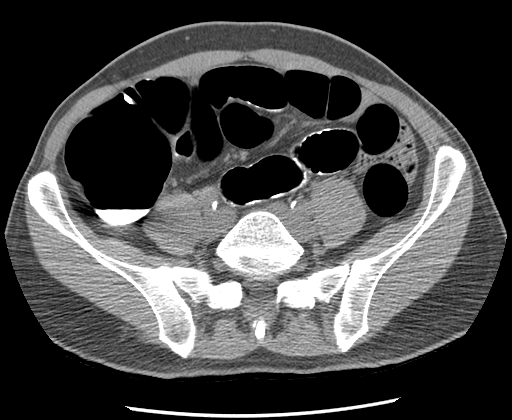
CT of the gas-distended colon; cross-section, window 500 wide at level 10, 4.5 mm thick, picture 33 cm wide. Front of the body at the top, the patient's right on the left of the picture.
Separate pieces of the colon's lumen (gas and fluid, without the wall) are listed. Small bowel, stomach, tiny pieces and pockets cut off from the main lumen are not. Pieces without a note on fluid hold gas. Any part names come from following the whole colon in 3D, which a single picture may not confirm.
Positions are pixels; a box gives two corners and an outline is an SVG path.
Patient supine (lying on the back): fluid settles along the posterior wall.
The slice lies about 5 cm below the iliac crests. The open lumen of the colon shows in 3 places.
Cecum near the ascending colon, on the patient's right, at x1=66 y1=94 x2=170 y2=223: 5.6 cm wide, 5% of it is fluid, tagged (1720 HU), up to 11 mm deep, fluid at x1=96 y1=207 x2=147 y2=223. Cecum, on the patient's right, at x1=137 y1=78 x2=186 y2=129: 2.5 cm wide. Junction of the sigmoid and descending colon, on the patient's left, at x1=364 y1=165 x2=406 y2=214: 2.7 cm wide.
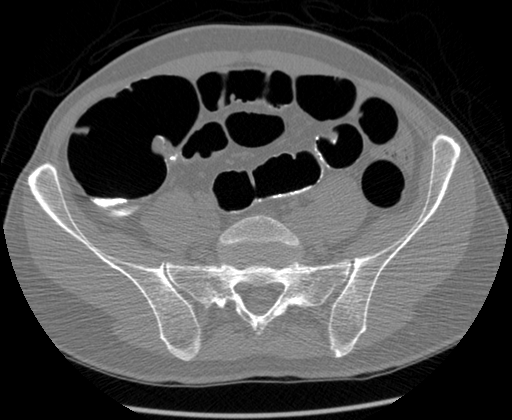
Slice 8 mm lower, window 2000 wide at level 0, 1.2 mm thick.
Colon lumen: 2 pieces.
Cecum near the ascending colon, on the patient's right, at outline M156 76L180 77L190 83L198 102L196 117L176 145L161 134L152 138L150 150L162 157L165 165V176L154 191L128 196L122 203L98 205L70 167L68 147L72 134L85 136L90 130L87 125L76 124L98 102L115 98L125 89L131 92L133 83Z: 5.0 cm wide, under 5% fluid, contrast-tagged, about 1470 HU, up to 7 mm deep, fluid at x1=92 y1=196 x2=128 y2=206. Junction of the sigmoid and descending colon, on the patient's left, at x1=362 y1=161 x2=403 y2=206: 2.7 cm wide.
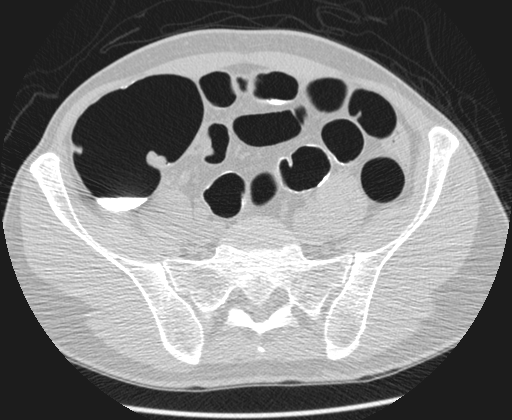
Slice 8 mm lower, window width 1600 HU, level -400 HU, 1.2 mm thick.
3 separate pieces of colon lumen.
Cecum near the ascending colon, on the patient's right, at x1=72 y1=75 x2=202 y2=210: 5.0 cm wide, about 5% fluid, tagged bright, near 2280 HU, up to 10 mm deep, fluid at x1=97 y1=195 x2=146 y2=210. Sigmoid colon, near the midline, at x1=252 y1=174 x2=275 y2=203: 1.4 cm wide. Junction of the sigmoid and descending colon, on the patient's left, at x1=361 y1=158 x2=403 y2=201: 2.7 cm wide.